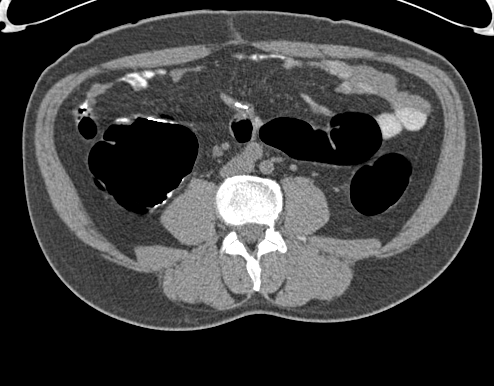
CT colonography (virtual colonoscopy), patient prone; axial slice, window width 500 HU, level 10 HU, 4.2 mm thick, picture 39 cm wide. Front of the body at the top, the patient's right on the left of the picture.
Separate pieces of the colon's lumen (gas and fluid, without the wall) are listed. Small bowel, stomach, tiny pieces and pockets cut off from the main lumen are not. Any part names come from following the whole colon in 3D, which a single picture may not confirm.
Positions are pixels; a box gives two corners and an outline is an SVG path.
Height: about 2 cm above the top of the iliac crests. Colon lumen: 3 pieces.
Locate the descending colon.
On the patient's left, x1=351 y1=155 x2=407 y2=213, 3.2 cm wide, gas only.
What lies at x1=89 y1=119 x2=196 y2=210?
Ascending colon, 5.7 cm wide, gas, with bright residue at its wall.
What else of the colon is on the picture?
Sigmoid colon, on the patient's left, x1=260 y1=114 x2=380 y2=163, 3.2 cm wide, no fluid.
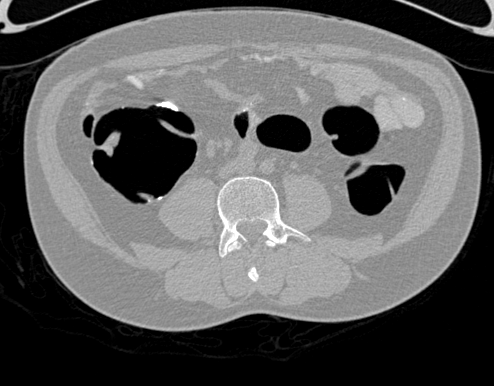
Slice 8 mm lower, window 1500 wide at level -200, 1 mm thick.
The open lumen of the colon shows in 4 places.
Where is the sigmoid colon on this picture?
On the patient's left, x1=257 y1=115 x2=310 y2=151, 2.6 cm wide, no fluid; on the patient's left, x1=323 y1=107 x2=378 y2=155, 3.1 cm wide, no fluid.
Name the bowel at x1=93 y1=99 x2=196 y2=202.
Ascending colon, 5.2 cm wide, a trace of fluid.
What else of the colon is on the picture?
Descending colon, on the patient's left, x1=347 y1=165 x2=404 y2=214, 3.0 cm wide, gas-filled, no fluid.
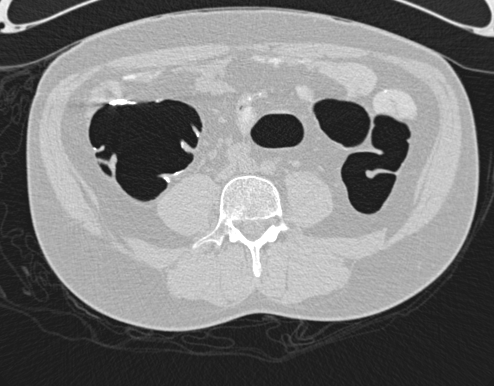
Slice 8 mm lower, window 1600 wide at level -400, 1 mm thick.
The open lumen of the colon shows in 4 places.
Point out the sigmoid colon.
Near the midline, x1=251 y1=114 x2=302 y2=147, 2.5 cm wide, no fluid; on the patient's left, x1=314 y1=99 x2=369 y2=146, 3.2 cm wide, gas-filled, no fluid.
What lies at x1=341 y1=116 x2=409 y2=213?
Descending colon near the sigmoid colon, 2.6 cm wide, filled with gas.
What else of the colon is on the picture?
Ascending colon, on the patient's right, x1=89 y1=97 x2=201 y2=200, 5.4 cm wide, under 5% fluid, tagged (430 HU), up to 7 mm deep, fluid at x1=111 y1=97 x2=150 y2=105.